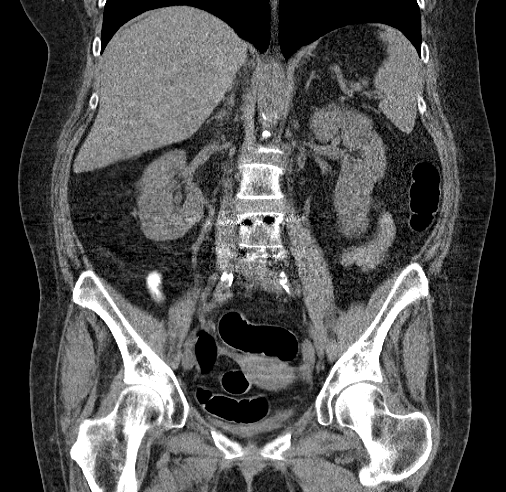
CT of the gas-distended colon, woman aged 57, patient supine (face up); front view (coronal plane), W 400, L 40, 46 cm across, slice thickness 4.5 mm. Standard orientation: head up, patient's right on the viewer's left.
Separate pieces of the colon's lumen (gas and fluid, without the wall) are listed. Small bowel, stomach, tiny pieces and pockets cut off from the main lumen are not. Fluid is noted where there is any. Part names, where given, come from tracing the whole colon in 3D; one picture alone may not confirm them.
Positions are pixels; a box gives two corners and an outline is an SVG path.
Colon lumen: 2 pieces.
Sigmoid colon, across the midline, at outline M231 313L236 314L247 327L250 325L254 328H276L288 332L295 342L293 354L283 358L276 353L269 354L263 350L246 351L225 341L220 332V323L227 314Z: 2.3 cm wide. Descending colon, on the patient's left, at x1=411 y1=164 x2=438 y2=228: 2.4 cm wide.